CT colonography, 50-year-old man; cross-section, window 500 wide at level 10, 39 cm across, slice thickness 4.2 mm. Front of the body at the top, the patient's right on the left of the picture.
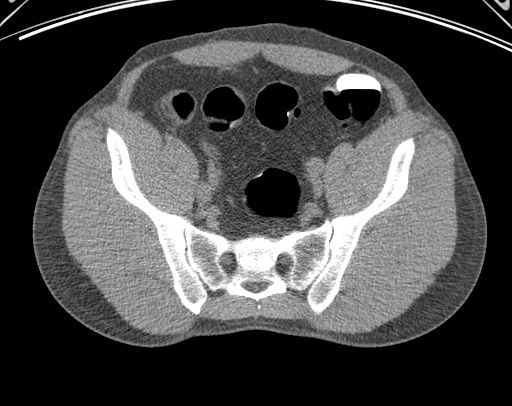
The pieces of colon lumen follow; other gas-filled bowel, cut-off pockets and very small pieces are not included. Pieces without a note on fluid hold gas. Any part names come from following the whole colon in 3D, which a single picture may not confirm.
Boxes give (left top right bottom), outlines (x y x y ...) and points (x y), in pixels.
Patient prone (face down): fluid settles along the front wall.
Height: about 7 cm below the top of the iliac crests. The open lumen of the colon shows in 6 places.
Cecum, on the patient's right, at (175 94 192 115): 1.2 cm wide. Sigmoid colon, on the patient's right, at (205 88 242 118): 2.0 cm wide. Rectosigmoid region, near the midline, at (248 169 296 212): 3.0 cm wide. Sigmoid colon, near the midline, at (257 85 295 127): 2.2 cm wide. Sigmoid colon, on the patient's left, at (328 95 347 117): 0.9 cm wide. Sigmoid colon, on the patient's left, at (340 73 379 117): 2.3 cm wide, fluid fills about 50%, tagged bright, near 640 HU, up to 14 mm deep, fluid at (340 73 379 91).
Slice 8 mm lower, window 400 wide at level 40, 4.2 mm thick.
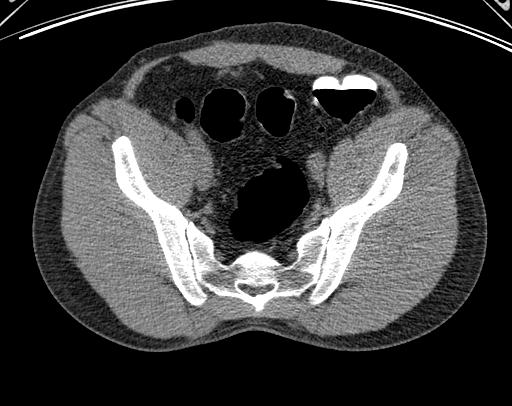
5 separate pieces of colon lumen.
Cecum, on the patient's right, at (178 101 192 119): 1.0 cm wide. Sigmoid colon, on the patient's right, at (202 90 243 140): 2.6 cm wide. Rectum near the sigmoid colon, near the midline, at (236 164 306 236): 4.1 cm wide. Sigmoid colon, near the midline, at (258 90 292 134): 2.4 cm wide. Sigmoid colon, on the patient's left, at (314 76 374 120): 2.7 cm wide, fluid fills about 40%, tagged bright, near 620 HU, up to 12 mm deep, fluid at (314 76 374 91).
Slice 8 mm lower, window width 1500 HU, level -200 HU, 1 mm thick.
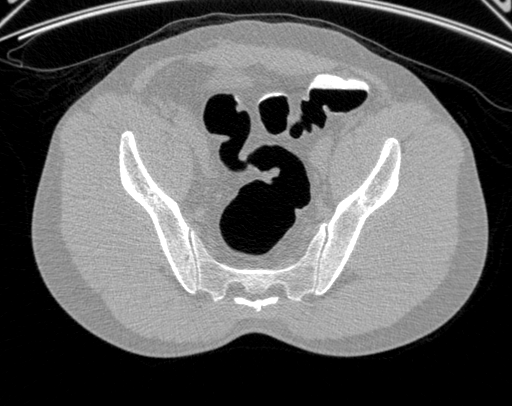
4 separate pieces of colon lumen.
Sigmoid colon, on the patient's right, at outline (216 95 231 95 235 102 235 111 238 114 245 112 248 116 248 132 236 155 237 159 244 163 245 166 242 168 230 168 221 157 222 144 232 138 227 134 211 132 205 124 204 115 207 103): 2.4 cm wide. Rectum near the sigmoid colon, near the midline, at outline (263 146 281 147 300 161 309 185 309 199 301 207 293 208 293 222 265 252 254 253 232 247 220 224 241 188 257 180 271 185 273 178 279 176 278 166 262 170 247 161): 4.5 cm wide. Sigmoid colon, near the midline, at (260 97 288 133): 2.0 cm wide, gas-filled; some tagged residue lies along the wall. Sigmoid colon, on the patient's left, at outline (322 74 364 82 368 88 365 97 358 105 348 110 336 111 326 103 322 104 320 110 325 116 322 127 311 122 309 130 303 127 300 134 294 137 290 130 303 120 302 102 310 100 309 87 316 76): 2.4 cm wide, fluid fills about 30%, tagged (690 HU), up to 14 mm deep, fluid at (309 74 368 91).